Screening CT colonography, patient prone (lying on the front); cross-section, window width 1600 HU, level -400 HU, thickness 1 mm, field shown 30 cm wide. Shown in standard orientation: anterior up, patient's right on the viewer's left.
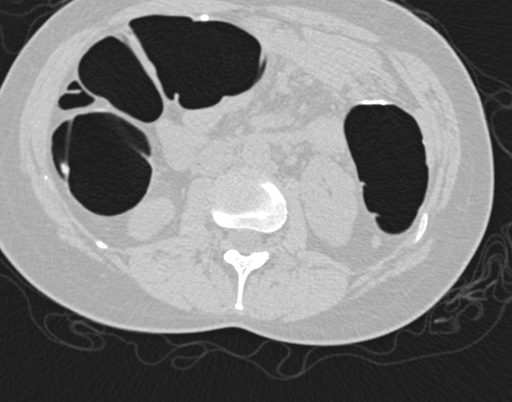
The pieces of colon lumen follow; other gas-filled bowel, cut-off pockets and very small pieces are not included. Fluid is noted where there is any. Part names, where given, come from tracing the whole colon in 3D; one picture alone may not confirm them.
In pixels: boxes by their left, top, right and bottom edges, outlines as x,y pairs in turn, points as (x, y).
Height: about 7 cm above the iliac crests. Colon lumen: 4 pieces.
1. Ascending colon, on the patient's right: (l=52, t=113, r=150, b=214); 4.5 cm wide.
2. Transverse colon, on the patient's right: outline (108,37,129,49,153,84,162,105,155,119,144,121,131,115,82,82,79,74,82,58,95,44); 3.2 cm wide.
3. Transverse colon, on the patient's right: (l=130, t=15, r=264, b=108); 4.7 cm wide; a little fluid, contrast-tagged, about 290 HU, up to 4 mm deep, fluid at (l=197, t=15, r=218, b=21).
4. Descending colon, on the patient's left: (l=345, t=100, r=427, b=232); 4.2 cm wide; under 5% fluid, contrast-tagged, about 660 HU, up to 4 mm deep, fluid at (l=363, t=100, r=388, b=105).